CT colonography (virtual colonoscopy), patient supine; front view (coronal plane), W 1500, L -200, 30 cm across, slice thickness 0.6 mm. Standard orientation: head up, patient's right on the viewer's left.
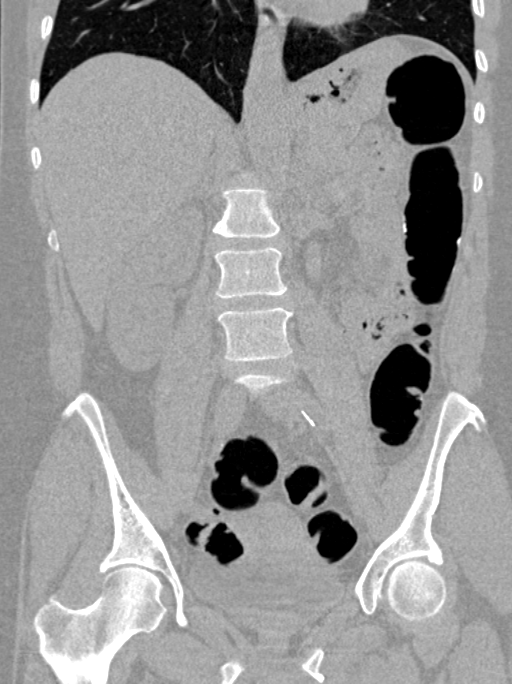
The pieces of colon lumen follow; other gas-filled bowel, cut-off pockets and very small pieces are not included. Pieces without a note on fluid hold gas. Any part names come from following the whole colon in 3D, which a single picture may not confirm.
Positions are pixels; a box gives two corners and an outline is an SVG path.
6 separate pieces of colon lumen.
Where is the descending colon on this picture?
Descending colon running into the left colic (splenic) flexure, on the patient's left, x1=387 y1=56 x2=464 y2=144, 4.0 cm wide; on the patient's left, x1=405 y1=147 x2=461 y2=303, 3.2 cm wide.
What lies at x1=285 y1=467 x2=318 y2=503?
Sigmoid colon, 1.4 cm wide.
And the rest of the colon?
Sigmoid colon, near the midline, x1=212 y1=438 x2=276 y2=508, 2.1 cm wide.
Sigmoid colon, on the patient's left, outline M325 512L335 513L343 522L353 528L356 535L355 541L348 551L332 561L330 557L323 556L319 552L317 546L322 531L318 529L311 536L308 526L313 517Z, 2.0 cm wide.
Sigmoid-descending junction, on the patient's left, x1=371 y1=344 x2=429 y2=444, 2.4 cm wide.